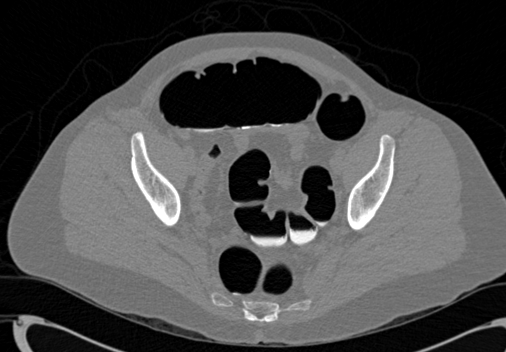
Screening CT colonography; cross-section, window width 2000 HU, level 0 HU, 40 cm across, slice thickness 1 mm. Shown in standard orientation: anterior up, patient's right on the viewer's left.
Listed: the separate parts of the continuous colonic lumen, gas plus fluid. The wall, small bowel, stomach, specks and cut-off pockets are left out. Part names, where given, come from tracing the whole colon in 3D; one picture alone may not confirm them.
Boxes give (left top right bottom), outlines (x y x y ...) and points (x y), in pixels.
The fluid lies against the posterior wall of the bowel, so the patient is supine.
Level: about 11 cm below the top of the iliac crests. 8 separate pieces of colon lumen.
1. Transverse colon, across the midline: (160 57 320 132); 5.1 cm wide; fluid fills about 5%, near 170 HU, up to 6 mm deep, fluid at (237 122 287 129) and (191 125 234 132).
2. Sigmoid colon, near the midline: (219 247 260 292); 3.1 cm wide; filled with gas.
3. Sigmoid colon, near the midline: (229 150 269 200); 2.2 cm wide; gas only.
4. Sigmoid colon, near the midline: (235 206 285 234); 1.9 cm wide; gas-filled; some tagged residue lies along the wall.
5. Rectosigmoid region, near the midline: (264 267 291 293); 1.9 cm wide; filled with gas.
6. Sigmoid colon, on the patient's left: (289 213 312 227); 0.9 cm wide; gas-filled; some tagged residue lies along the wall.
7. Sigmoid colon, on the patient's left: (302 166 334 220); 2.1 cm wide; gas, with bright residue at its wall.
8. Sigmoid colon, on the patient's left: (317 94 364 139); 3.0 cm wide; gas-filled, no fluid.